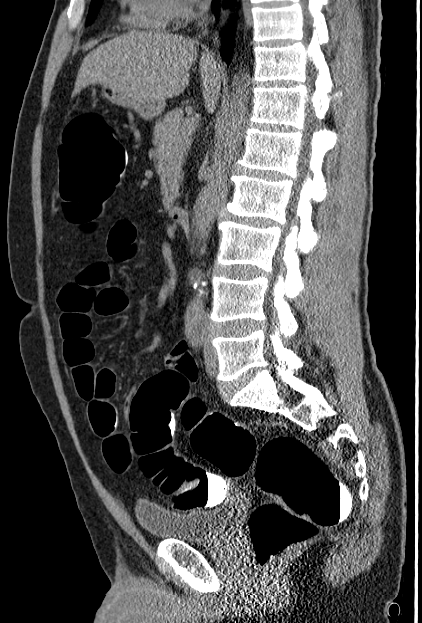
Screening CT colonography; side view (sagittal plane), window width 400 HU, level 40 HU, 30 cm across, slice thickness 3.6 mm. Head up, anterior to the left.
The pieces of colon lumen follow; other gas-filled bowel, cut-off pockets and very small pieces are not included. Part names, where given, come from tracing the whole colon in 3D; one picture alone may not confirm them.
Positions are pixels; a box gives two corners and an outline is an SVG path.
Position: supine, as the fluid layers on the back side.
The plane lies in the midline. Colon lumen: 8 pieces.
1. Transverse colon: x1=59 y1=116 x2=127 y2=221; 4.0 cm wide; filled with gas.
2. Sigmoid colon: x1=131 y1=372 x2=186 y2=452; 2.6 cm wide; a little fluid, tagged (1120 HU), up to 6 mm deep, fluid at x1=167 y1=418 x2=174 y2=433.
3. Sigmoid colon: outline M168 450L171 456L173 457L164 463L152 475L146 472L142 465V459L144 457L152 456L153 454Z; 1.2 cm wide; gas only.
4. Sigmoid colon: outline M178 459L189 466L192 471L195 469L207 471L225 482V494L218 503L212 506L198 504L186 508L181 507L184 493L190 495L199 486L200 488L201 481L203 488L207 487V481L201 475L197 474L190 477L188 472L177 486L169 490L163 488L162 486L173 471L167 472L158 482L155 479Z; 1.5 cm wide; 35% of it is fluid, tagged (1130 HU), up to 16 mm deep, fluid at x1=204 y1=471 x2=226 y2=506.
5. Sigmoid colon: outline M193 400L202 405L204 412L189 428L184 422L183 412L185 405Z; 1.3 cm wide; filled with gas.
6. Sigmoid colon: outline M214 413L230 421L236 428L247 432L253 440L252 458L240 474H227L212 460L202 456L191 442L193 432Z; 3.1 cm wide; gas-filled, no fluid.
7. Rectum: outline M266 506L282 510L289 517L303 521L313 527L314 532L303 538L293 539L283 547L271 548L268 556L260 562L252 537L251 519L257 510Z; 2.8 cm wide; gas only.
8. Rectum near the sigmoid colon: outline M279 439L301 444L327 474L346 489L350 507L341 522H319L307 510L289 504L283 491L260 485L257 468L262 450Z; 3.6 cm wide; about 10% fluid, tagged (1200 HU), up to 10 mm deep, fluid at x1=337 y1=481 x2=350 y2=522.